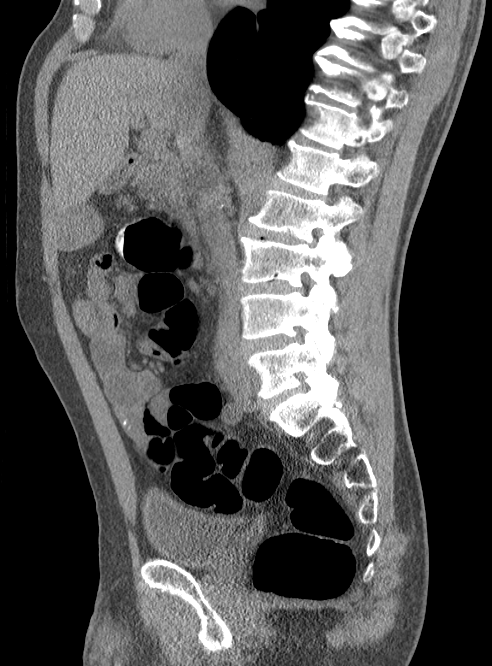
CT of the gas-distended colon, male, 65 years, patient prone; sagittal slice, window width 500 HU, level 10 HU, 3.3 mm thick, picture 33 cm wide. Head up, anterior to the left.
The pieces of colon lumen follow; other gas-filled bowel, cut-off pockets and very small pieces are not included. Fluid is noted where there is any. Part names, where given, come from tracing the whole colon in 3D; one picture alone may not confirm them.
In pixels: boxes by their left, top, right and bottom edges, outlines as x,y pairs in turn, points as (x, y).
The plane lies 2 cm right of the midline. Colon lumen: 6 pieces.
1. Transverse colon: (l=117, t=220, r=179, b=270); 3.1 cm wide; 5% of it is fluid, tagged (230 HU), up to 7 mm deep, fluid at (l=117, t=230, r=126, b=253).
2. Sigmoid colon: outline (190,428,203,431,200,441,213,464,211,471,202,475,199,480,205,483,216,476,224,479,238,496,239,506,235,510,219,510,215,501,208,505,193,504,183,499,173,488,174,467,187,458,176,435); 1.9 cm wide.
3. Sigmoid colon: outline (230,442,235,444,233,450,235,453,241,452,242,450,244,452,241,463,237,471,235,472,235,475,232,476,224,471,224,466,228,459,226,458,219,460,220,450,227,443); 0.9 cm wide.
4. Sigmoid colon: (l=243, t=450, r=281, b=500); 2.1 cm wide.
5. Rectum: (l=255, t=535, r=353, b=598); 4.0 cm wide.
6. Rectum: outline (297,481,315,484,326,493,327,499,328,496,330,497,350,526,351,534,348,537,327,535,297,527,292,519,296,507,288,504,287,501,290,489); 2.5 cm wide.